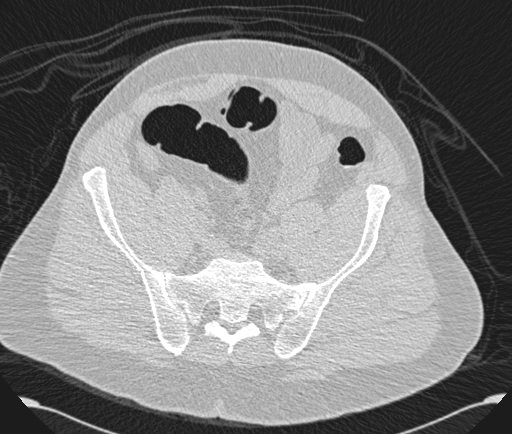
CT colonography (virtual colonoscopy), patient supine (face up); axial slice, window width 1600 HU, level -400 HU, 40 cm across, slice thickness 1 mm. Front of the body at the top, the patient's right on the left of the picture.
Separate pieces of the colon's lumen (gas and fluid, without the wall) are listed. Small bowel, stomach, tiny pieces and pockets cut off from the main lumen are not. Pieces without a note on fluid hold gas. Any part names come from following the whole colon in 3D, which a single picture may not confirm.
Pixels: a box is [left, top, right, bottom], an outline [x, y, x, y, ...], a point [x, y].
Height: about 7 cm below the iliac crests. Colon lumen: 3 pieces.
1. Sigmoid colon, on the patient's right: outline [178, 104, 198, 113, 196, 131, 208, 123, 235, 141, 246, 158, 243, 179, 228, 177, 205, 162, 168, 153, 159, 141, 151, 144, 144, 138, 142, 125, 147, 116, 159, 107]; 3.2 cm wide.
2. Sigmoid colon, near the midline: [227, 87, 275, 130]; 2.2 cm wide.
3. Sigmoid colon, on the patient's left: [338, 137, 364, 164]; 1.7 cm wide.